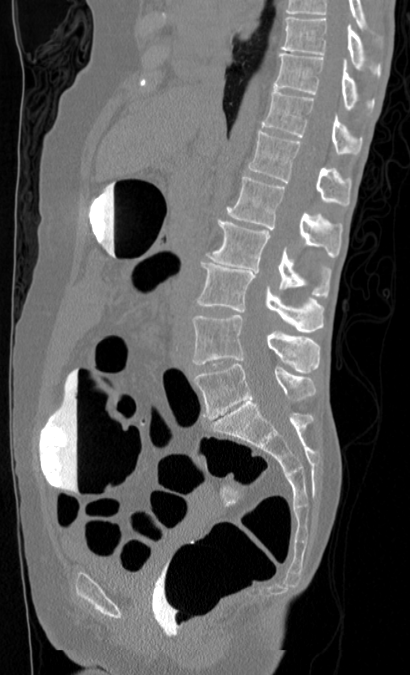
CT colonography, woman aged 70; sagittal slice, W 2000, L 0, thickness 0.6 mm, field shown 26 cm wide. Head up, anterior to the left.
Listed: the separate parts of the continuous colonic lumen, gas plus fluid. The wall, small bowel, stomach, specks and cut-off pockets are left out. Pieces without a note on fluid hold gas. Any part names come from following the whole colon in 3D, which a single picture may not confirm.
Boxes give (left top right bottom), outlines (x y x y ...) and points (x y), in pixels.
Patient prone (face down): fluid settles along the anterior wall.
The plane lies in the midline. Colon lumen: 5 pieces.
Colon at outline (75 369 86 370 92 389 106 396 104 410 111 420 118 422 124 432 130 426 138 431 140 447 133 469 115 485 108 482 101 492 73 492 53 486 41 469 41 431 62 403 67 376): 5.4 cm wide, about 40% fluid, tagged (1050 HU), up to 27 mm deep, fluid at (39 369 80 492). Colon at (88 179 165 257): 4.5 cm wide, about 35% fluid, tagged bright, near 1150 HU, up to 21 mm deep, fluid at (88 182 120 257). Colon at outline (219 523 230 523 245 534 274 565 274 573 269 578 252 579 247 586 220 597 207 612 191 614 173 629 165 629 151 609 156 580 181 547 203 539): 4.0 cm wide, about 15% fluid, tagged bright, near 1010 HU, up to 19 mm deep, fluid at (151 563 179 629). Colon at outline (211 437 218 441 227 440 249 448 250 456 261 457 266 463 266 467 252 481 246 483 236 480 232 471 227 472 224 476 213 475 208 469 206 456 200 450 203 438 208 440): 2.0 cm wide. Colon at outline (278 496 284 499 289 512 289 537 287 551 282 562 278 561 266 545 242 522 242 518 252 512 264 499): 2.5 cm wide.